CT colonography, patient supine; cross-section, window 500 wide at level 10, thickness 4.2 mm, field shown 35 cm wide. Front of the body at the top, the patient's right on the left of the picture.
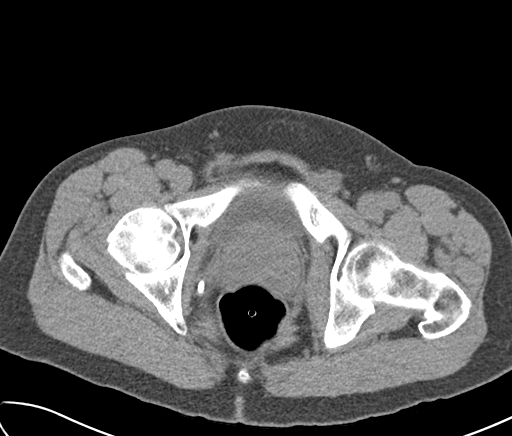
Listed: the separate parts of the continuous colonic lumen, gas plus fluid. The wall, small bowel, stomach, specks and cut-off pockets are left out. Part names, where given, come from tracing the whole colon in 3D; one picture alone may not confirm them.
Positions are pixels; a box gives two corners and an outline is an SVG path.
Level: about 15 cm below the top of the iliac crests. One piece of colon lumen.
Rectum, near the midline, at x1=220 y1=288 x2=283 y2=345: 3.5 cm wide, filled with gas.